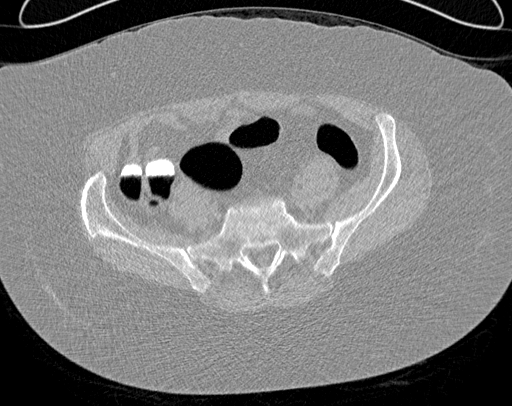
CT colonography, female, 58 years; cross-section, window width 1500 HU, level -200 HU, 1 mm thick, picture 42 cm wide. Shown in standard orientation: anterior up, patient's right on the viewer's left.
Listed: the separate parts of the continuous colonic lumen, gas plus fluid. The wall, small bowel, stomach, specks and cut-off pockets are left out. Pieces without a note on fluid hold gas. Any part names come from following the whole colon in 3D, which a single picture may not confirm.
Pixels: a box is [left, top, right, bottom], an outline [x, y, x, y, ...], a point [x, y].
The fluid lies against the front wall of the bowel, so the patient is prone.
Level: about 4 cm below the top of the iliac crests. Colon lumen: 4 pieces.
Colon, on the patient's right, at [120, 159, 173, 198]: 1.8 cm wide, fluid fills about 55%, tagged (960 HU), up to 17 mm deep, fluid at [121, 159, 173, 179]. Colon, on the patient's right, at [180, 143, 241, 189]: 3.6 cm wide. Colon, near the midline, at [230, 117, 278, 147]: 2.1 cm wide. Colon, on the patient's left, at outline [324, 125, 334, 126, 349, 137, 357, 154, 357, 161, 353, 166, 345, 167, 328, 152, 322, 150, 318, 146, 317, 134, 320, 127]: 2.2 cm wide.